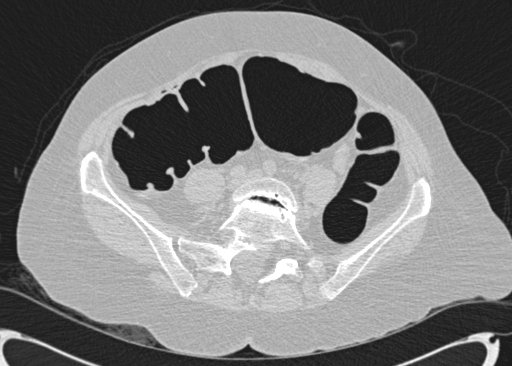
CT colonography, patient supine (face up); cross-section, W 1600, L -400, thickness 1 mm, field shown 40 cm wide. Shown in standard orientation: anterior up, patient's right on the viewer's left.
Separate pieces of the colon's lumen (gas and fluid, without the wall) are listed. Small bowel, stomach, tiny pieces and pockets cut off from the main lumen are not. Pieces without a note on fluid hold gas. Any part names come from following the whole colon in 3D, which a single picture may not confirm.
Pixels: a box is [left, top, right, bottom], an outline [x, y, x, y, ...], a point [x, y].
The slice lies about 3 cm below the top of the iliac crests. 4 separate pieces of colon lumen.
1. Colon, on the patient's right: outline [222, 65, 236, 71, 253, 136, 251, 144, 237, 149, 221, 163, 212, 161, 208, 151, 211, 147, 203, 144, 200, 149, 204, 157, 195, 163, 188, 158, 189, 168, 183, 176, 178, 177, 173, 166, 165, 170, 172, 179, 167, 189, 157, 189, 150, 181, 144, 189, 133, 188, 112, 149, 119, 128, 132, 139, 135, 135, 123, 123, 126, 115, 136, 108, 151, 106, 168, 94, 174, 95, 187, 113, 189, 108, 179, 91, 182, 85, 195, 79, 204, 87, 201, 75]; 4.8 cm wide.
2. Colon, near the midline: [243, 57, 356, 155]; 6.2 cm wide.
3. Colon, on the patient's left: outline [389, 151, 398, 154, 397, 165, 389, 179, 382, 184, 367, 180, 363, 182, 375, 190, 370, 201, 350, 199, 366, 208, 363, 228, 350, 241, 333, 240, 324, 230, 323, 214, 343, 187, 357, 157]; 3.2 cm wide.
4. Colon, on the patient's left: [356, 113, 393, 149]; 2.4 cm wide.
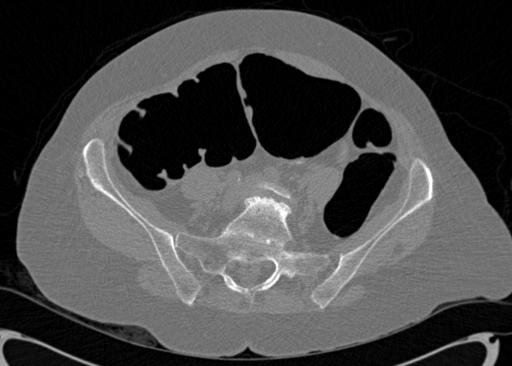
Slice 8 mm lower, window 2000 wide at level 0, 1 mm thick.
Colon lumen: 4 pieces.
1. Colon, on the patient's right: outline [222, 63, 230, 64, 235, 71, 235, 87, 255, 140, 252, 152, 241, 159, 232, 155, 227, 163, 213, 166, 206, 163, 207, 149, 199, 147, 200, 160, 189, 167, 184, 162, 180, 177, 171, 178, 162, 168, 156, 176, 163, 179, 164, 186, 145, 187, 122, 163, 118, 152, 119, 145, 129, 155, 133, 151, 119, 135, 123, 119, 131, 111, 143, 118, 147, 111, 138, 106, 140, 102, 166, 93, 177, 98, 183, 82, 198, 83, 199, 73]; 5.2 cm wide.
2. Colon, near the midline: [239, 53, 360, 158]; 6.4 cm wide.
3. Colon, on the patient's left: outline [367, 153, 393, 155, 393, 168, 361, 224, 350, 234, 340, 236, 328, 228, 324, 219, 325, 207, 339, 188, 346, 167]; 3.1 cm wide.
4. Colon, on the patient's left: [353, 109, 390, 147]; 2.3 cm wide.
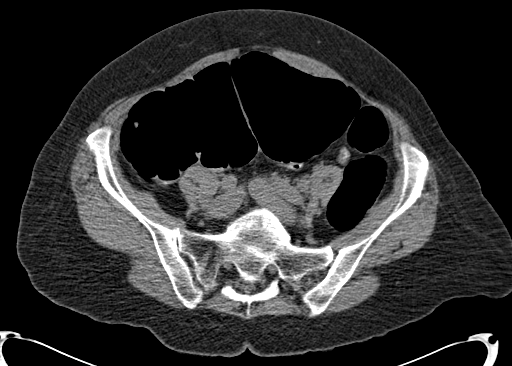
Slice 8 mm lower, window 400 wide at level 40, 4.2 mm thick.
Colon lumen: 4 pieces.
1. Colon, on the patient's right: outline [221, 63, 227, 66, 238, 108, 255, 141, 253, 155, 238, 165, 228, 160, 225, 166, 209, 166, 202, 162, 203, 152, 194, 150, 195, 160, 183, 169, 177, 166, 173, 178, 161, 177, 157, 169, 153, 175, 139, 170, 122, 146, 125, 124, 128, 122, 134, 132, 140, 126, 139, 119, 129, 116, 133, 107, 152, 93, 165, 93, 186, 81, 194, 83, 200, 72]; 5.5 cm wide.
2. Colon, near the midline: outline [250, 53, 264, 54, 313, 78, 341, 83, 356, 94, 357, 109, 343, 130, 320, 151, 302, 160, 284, 161, 270, 156, 255, 133, 233, 75, 233, 62, 240, 66, 242, 57]; 6.6 cm wide.
3. Colon, on the patient's left: outline [369, 158, 377, 159, 383, 165, 381, 185, 357, 221, 348, 227, 339, 227, 329, 218, 329, 204, 345, 178, 346, 168, 354, 161]; 2.9 cm wide.
4. Colon, on the patient's left: [349, 107, 387, 150]; 2.7 cm wide.